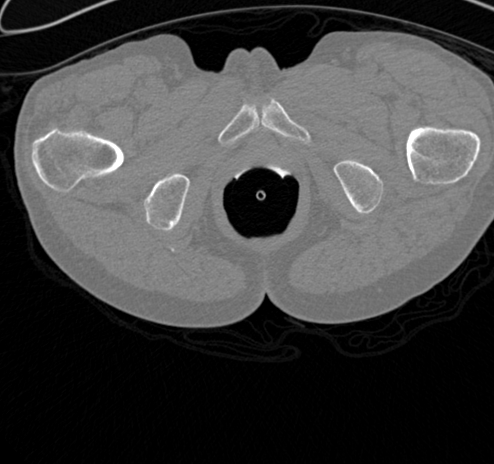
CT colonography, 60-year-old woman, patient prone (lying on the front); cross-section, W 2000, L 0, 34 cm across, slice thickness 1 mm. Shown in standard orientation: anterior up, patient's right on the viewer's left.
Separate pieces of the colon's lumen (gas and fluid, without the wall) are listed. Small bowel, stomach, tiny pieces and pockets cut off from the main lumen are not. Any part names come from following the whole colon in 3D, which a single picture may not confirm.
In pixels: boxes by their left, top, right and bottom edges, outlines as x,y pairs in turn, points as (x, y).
The slice lies about 17 cm below the top of the iliac crests. The open lumen of the colon shows in one place.
1. Rectum, near the midline: (l=224, t=166, r=298, b=237); 4.4 cm wide; 5% of it is fluid, tagged (730 HU), fluid at (l=267, t=166, r=291, b=179).
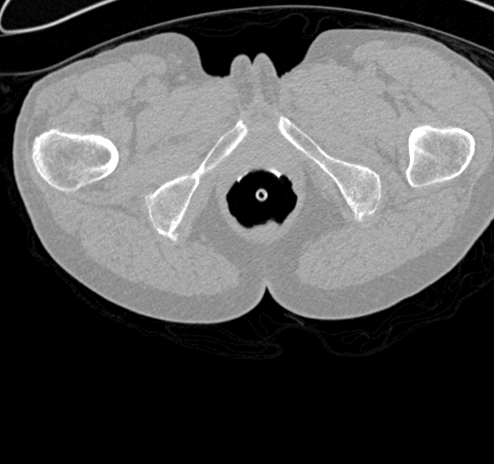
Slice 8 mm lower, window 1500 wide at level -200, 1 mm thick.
One piece of colon lumen.
1. Rectum, near the midline: (l=227, t=170, r=296, b=226); 3.3 cm wide; under 5% fluid, tagged (540 HU), fluid at (l=268, t=170, r=283, b=179).
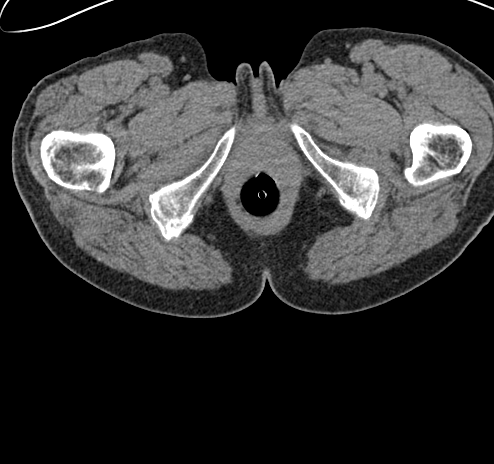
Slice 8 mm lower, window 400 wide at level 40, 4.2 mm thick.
The open lumen of the colon shows in one place.
1. Rectum, near the midline: outline (259,175,268,177,274,185,272,196,269,201,270,206,263,211,255,211,249,208,244,199,246,189,257,180); 1.8 cm wide; gas-filled, no fluid.